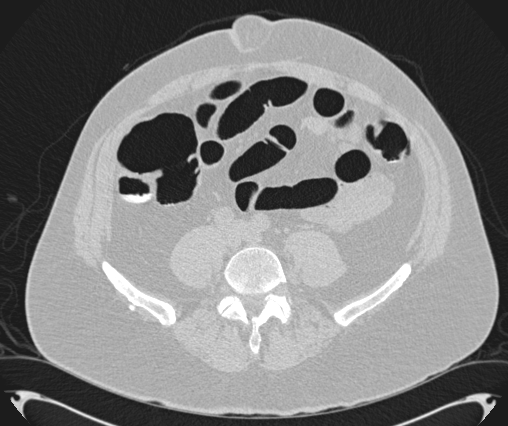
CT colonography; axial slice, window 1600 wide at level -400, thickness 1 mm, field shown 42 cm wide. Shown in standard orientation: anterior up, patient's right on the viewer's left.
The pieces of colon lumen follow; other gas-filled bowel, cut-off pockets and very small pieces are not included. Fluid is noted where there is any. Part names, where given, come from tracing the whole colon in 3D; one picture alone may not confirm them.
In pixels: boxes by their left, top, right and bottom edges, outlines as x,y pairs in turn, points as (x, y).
Position: supine (lying on the back), as the fluid layers on the back side.
Height: about 1 cm below the top of the iliac crests. Colon lumen: 3 pieces.
1. Cecum, on the patient's right: (l=118, t=113, r=198, b=203); 4.3 cm wide.
2. Cecum, on the patient's right: (l=119, t=177, r=149, b=201); 1.9 cm wide; 35% of it is fluid, tagged (420 HU), up to 8 mm deep, fluid at (l=121, t=192, r=149, b=201).
3. Sigmoid-descending junction, on the patient's left: outline (387,123,396,124,404,133,407,141,406,145,408,145,408,147,406,145,400,150,396,155,398,157,397,158,393,156,392,159,387,159,383,156,384,152,380,148,376,148,367,138,368,126,372,127,372,135,375,140); 2.2 cm wide.